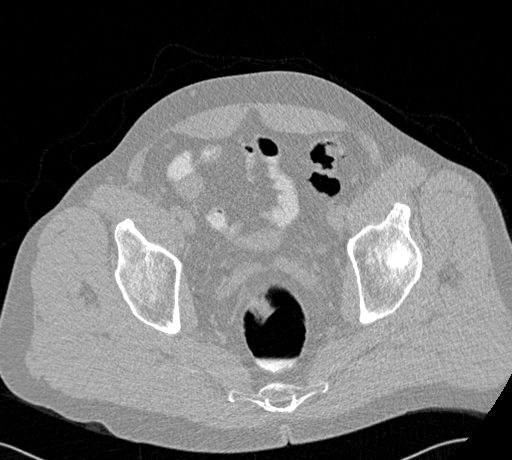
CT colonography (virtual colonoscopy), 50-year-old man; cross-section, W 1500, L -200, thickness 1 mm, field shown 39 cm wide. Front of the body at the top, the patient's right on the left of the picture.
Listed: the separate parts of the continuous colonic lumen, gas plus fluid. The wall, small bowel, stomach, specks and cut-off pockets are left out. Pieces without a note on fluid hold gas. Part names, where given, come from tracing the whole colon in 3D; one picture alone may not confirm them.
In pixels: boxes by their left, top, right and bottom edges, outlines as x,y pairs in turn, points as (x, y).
Patient supine (lying on the back): fluid settles along the back wall.
The slice lies about 14 cm below the iliac crests. Colon lumen: 3 pieces.
| Part | Side | Place | Width | Content |
| --- | --- | --- | --- | --- |
| rectum | near the midline | (l=244, t=290, r=304, b=371) | 3.6 cm | about 15% fluid, contrast-tagged, about 400 HU, up to 12 mm deep, fluid at (l=256, t=356, r=296, b=371) |
| sigmoid colon | on the patient's left | outline (313,173,322,176,325,175,329,179,337,180,339,184,338,191,331,195,329,195,327,192,320,191,310,180) | 1.2 cm | gas |
| sigmoid colon | on the patient's left | outline (318,144,323,145,324,154,333,159,329,163,331,166,330,167,324,168,320,162,314,162,312,159,311,152) | 1.0 cm | gas |